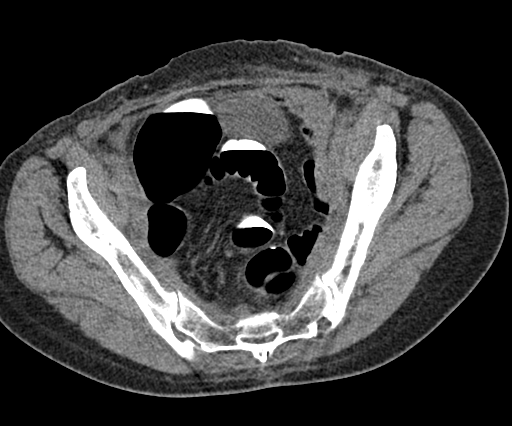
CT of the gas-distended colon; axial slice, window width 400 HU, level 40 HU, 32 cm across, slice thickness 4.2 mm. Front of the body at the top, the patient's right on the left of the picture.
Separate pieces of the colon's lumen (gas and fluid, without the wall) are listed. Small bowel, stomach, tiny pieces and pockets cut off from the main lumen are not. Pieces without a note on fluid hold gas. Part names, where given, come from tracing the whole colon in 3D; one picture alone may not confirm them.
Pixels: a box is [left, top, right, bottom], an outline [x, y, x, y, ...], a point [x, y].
Position: prone, as the fluid layers on the anterior side.
Level: about 8 cm below the top of the iliac crests. 6 separate pieces of colon lumen.
1. Colonic loop, on the patient's right: [135, 101, 220, 200]; 4.5 cm wide; about 10% fluid, tagged bright, near 840 HU, up to 9 mm deep, fluid at [161, 101, 212, 115].
2. Colonic loop, on the patient's right: [149, 206, 180, 253]; 2.0 cm wide.
3. Colonic loop, near the midline: outline [231, 140, 254, 141, 266, 149, 275, 160, 276, 167, 282, 175, 283, 190, 280, 193, 261, 192, 258, 187, 259, 180, 253, 179, 250, 172, 244, 175, 237, 168, 231, 172, 228, 170, 222, 154, 224, 146]; 2.0 cm wide; fluid fills about 20%, tagged bright, near 1070 HU, up to 8 mm deep, fluid at [223, 140, 266, 152].
4. Colonic loop, near the midline: outline [250, 218, 260, 219, 268, 224, 271, 228, 270, 235, 268, 237, 264, 237, 258, 242, 250, 242, 246, 237, 246, 231, 250, 231, 251, 228, 239, 227, 244, 221]; 1.4 cm wide; fluid fills about 50%, contrast-tagged, about 1020 HU, up to 9 mm deep, fluid at [239, 218, 271, 231].
5. Colonic loop, near the midline: outline [278, 249, 287, 256, 288, 262, 285, 265, 271, 267, 257, 282, 251, 280, 247, 273, 250, 262, 268, 250, 275, 251]; 1.2 cm wide.
6. Colonic loop, near the midline: [269, 277, 290, 289]; 0.5 cm wide.